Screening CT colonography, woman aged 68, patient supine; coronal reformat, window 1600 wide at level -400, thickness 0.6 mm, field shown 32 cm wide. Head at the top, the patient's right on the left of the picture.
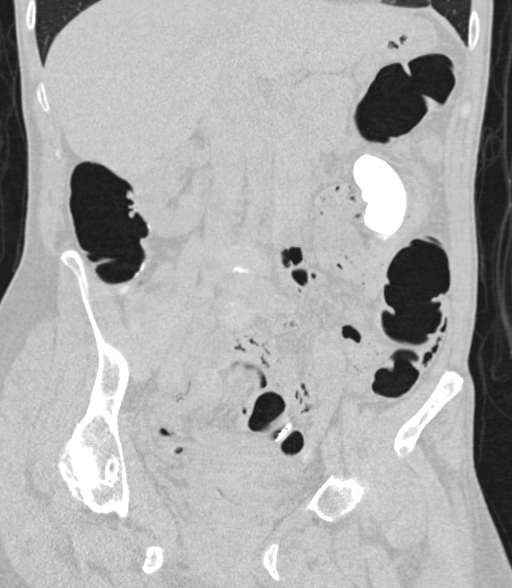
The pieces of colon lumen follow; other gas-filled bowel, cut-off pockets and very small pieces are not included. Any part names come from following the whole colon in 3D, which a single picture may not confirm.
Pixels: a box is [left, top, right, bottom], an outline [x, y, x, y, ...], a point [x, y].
7 separate pieces of colon lumen.
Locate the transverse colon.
On the patient's left, [354, 155, 405, 233], 2.3 cm wide, fluid-filled, almost no gas, tagged (1120 HU); left colic (splenic) flexure running into the transverse colon, on the patient's left, outline [426, 55, 443, 55, 451, 63, 449, 69, 454, 81, 444, 101, 422, 94, 426, 110, 408, 131, 388, 136, 386, 141, 367, 139, 359, 130, 356, 114, 377, 74, 387, 65, 400, 64, 410, 77, 410, 61], 3.6 cm wide, no fluid; on the patient's left, [383, 240, 448, 342], 3.4 cm wide, gas-filled, no fluid.
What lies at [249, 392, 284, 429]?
Sigmoid colon, 1.6 cm wide, no fluid.
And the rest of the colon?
Right colic (hepatic) flexure running into the ascending colon, on the patient's right, [70, 163, 146, 282], 3.5 cm wide, filled with gas.
Sigmoid colon, near the midline, [282, 432, 302, 454], 1.1 cm wide, gas-filled, no fluid.
Sigmoid colon, on the patient's left, outline [398, 351, 409, 351, 415, 355, 416, 358, 409, 358, 408, 362, 416, 370, 417, 377, 407, 390, 399, 395, 387, 396, 380, 394, 373, 388, 373, 383, 376, 379, 375, 374, 380, 369, 386, 369, 392, 372, 395, 364, 394, 355], 1.6 cm wide, gas only.